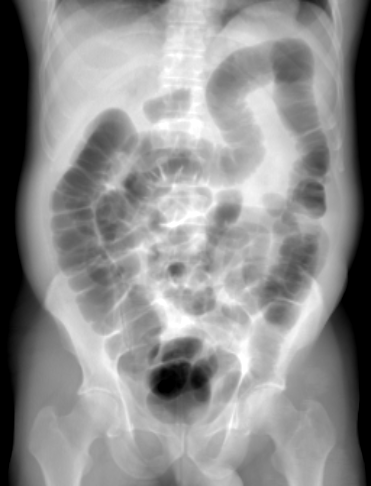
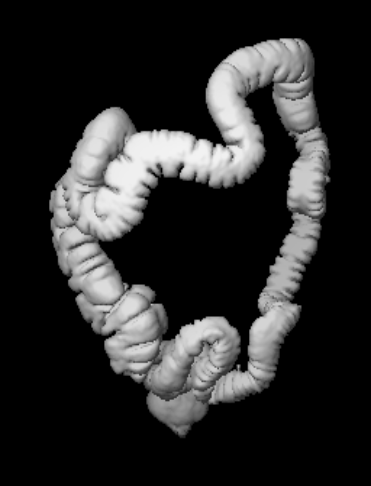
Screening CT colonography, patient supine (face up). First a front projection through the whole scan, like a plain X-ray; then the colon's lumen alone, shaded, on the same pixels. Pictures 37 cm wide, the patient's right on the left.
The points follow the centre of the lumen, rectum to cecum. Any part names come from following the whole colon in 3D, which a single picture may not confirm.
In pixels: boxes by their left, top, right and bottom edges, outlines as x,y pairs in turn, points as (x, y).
Rectum: (176, 429), (171, 400), (175, 383), (162, 369).
Upper rectum or lowest sigmoid colon: (162, 369), (176, 347), (185, 352).
Sigmoid colon: (185, 352), (196, 374), (162, 380), (167, 379), (183, 354), (209, 329), (223, 356), (202, 374), (217, 386), (246, 384), (264, 356), (276, 322), (286, 315).
Sigmoid-descending junction: (286, 315), (273, 309), (286, 276), (293, 258).
Descending colon: (293, 258), (307, 228), (315, 200), (308, 206), (308, 180), (317, 161), (304, 130), (291, 94), (293, 78).
Left colic (splenic) flexure: (293, 78), (287, 56), (253, 63).
Transverse colon: (253, 63), (226, 82), (230, 116), (248, 150), (221, 169), (185, 151), (147, 155), (131, 190), (116, 225), (91, 213), (83, 178), (100, 145).
Hepatic flexure: (100, 145), (119, 129), (112, 145).
Ascending colon: (112, 145), (91, 175), (68, 199), (74, 235), (89, 263), (101, 281).
Cecum-ascending junction: (101, 281), (120, 307).
Cecum: (120, 307), (143, 330), (142, 338).
Length along the centre, lowest rectum to cecum: 190 cm. Lumen volume: 1,880 mL gas, 50 mL fluid. The largest share of the fluid, 20 mL, is in the descending colon. Widest in the cecum, 3.8 cm. Above the iliac crests, the splenic flexure rises 20 cm and the hepatic flexure 13 cm.